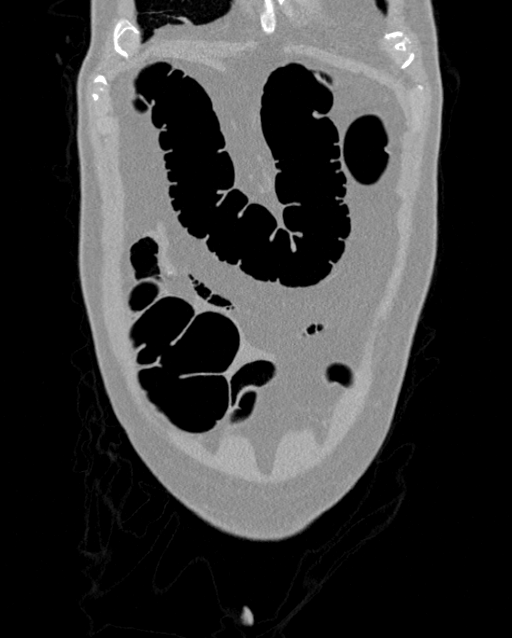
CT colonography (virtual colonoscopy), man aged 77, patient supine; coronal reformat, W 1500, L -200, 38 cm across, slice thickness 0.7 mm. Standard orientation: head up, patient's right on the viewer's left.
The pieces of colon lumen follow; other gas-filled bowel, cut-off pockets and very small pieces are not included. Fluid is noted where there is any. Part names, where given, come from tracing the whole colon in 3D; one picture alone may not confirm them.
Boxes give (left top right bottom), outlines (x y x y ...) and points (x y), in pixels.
6 separate pieces of colon lumen.
1. Loop of colon, on the patient's right: (129 282 157 309); 1.5 cm wide.
2. Loop of colon, on the patient's right: (131 297 238 431); 4.0 cm wide.
3. Loop of colon, on the patient's right: (135 99 146 110); 0.7 cm wide.
4. Loop of colon, across the midline: outline (157 63 170 66 167 77 180 70 210 100 224 142 216 152 226 152 233 168 231 187 216 190 221 196 214 205 238 190 247 202 236 217 251 204 262 206 276 223 268 240 281 228 293 253 293 236 303 233 288 229 283 211 301 204 284 204 276 192 282 170 263 133 264 86 273 71 296 64 331 93 330 108 311 115 327 117 337 131 332 144 339 155 329 162 339 162 334 171 345 178 344 195 334 198 346 205 349 232 337 237 343 250 335 262 327 261 329 272 315 284 255 278 242 270 240 258 220 260 208 247 208 233 197 237 181 223 181 210 174 209 169 193 178 182 168 178 164 158 173 149 163 149 159 141 167 124 153 123 156 101 136 88 140 72); 4.3 cm wide.
5. Loop of colon, on the patient's left: (328 364 349 384); 1.2 cm wide.
6. Loop of colon, on the patient's left: (344 115 387 183); 3.0 cm wide.